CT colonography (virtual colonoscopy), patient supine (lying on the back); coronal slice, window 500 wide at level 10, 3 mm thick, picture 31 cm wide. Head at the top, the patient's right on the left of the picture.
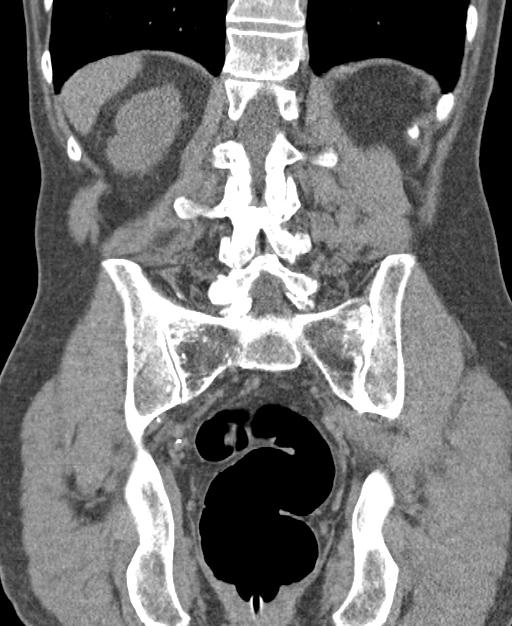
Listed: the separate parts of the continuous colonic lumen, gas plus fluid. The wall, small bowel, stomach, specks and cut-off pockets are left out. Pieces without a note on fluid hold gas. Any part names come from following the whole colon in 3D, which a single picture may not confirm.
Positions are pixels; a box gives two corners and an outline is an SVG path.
The open lumen of the colon shows in 2 places.
1. Sigmoid colon, near the midline: outline M222 413H226L227 415L222 420L224 428L221 434V443L222 448L225 451V455L224 457L214 458L212 460L211 458L203 457L198 447L197 438L200 429L204 424L207 421L218 420Z; 1.5 cm wide.
2. Rectum near the sigmoid colon, across the midline: outline M268 410L295 415L310 424L325 444L333 467L327 495L308 513H293L281 506L276 510L280 517L307 527L316 556L311 569L300 579L278 584L268 600L255 585L244 589L243 597L236 582L216 574L207 562L200 526L208 506L207 494L219 474L258 449H275L290 458L296 455L293 445L276 442L277 433L259 432L257 424L263 411Z; 5.0 cm wide.